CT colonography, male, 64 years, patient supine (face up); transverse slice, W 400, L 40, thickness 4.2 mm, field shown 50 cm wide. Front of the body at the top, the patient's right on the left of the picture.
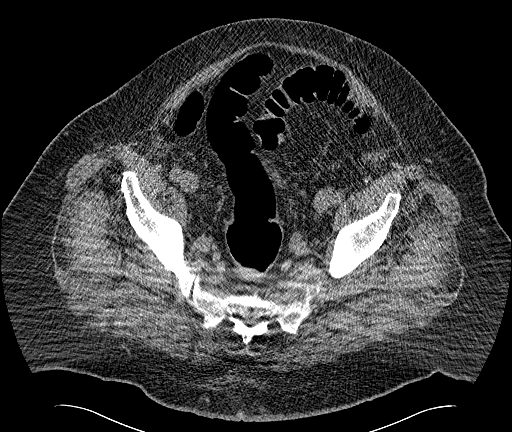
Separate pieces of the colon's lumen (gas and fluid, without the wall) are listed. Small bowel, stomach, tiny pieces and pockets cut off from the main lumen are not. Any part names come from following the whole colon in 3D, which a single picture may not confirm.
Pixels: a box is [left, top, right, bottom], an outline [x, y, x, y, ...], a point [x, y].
The slice lies about 11 cm below the iliac crests. 6 separate pieces of colon lumen.
Loop of colon, near the midline, at outline [253, 56, 262, 56, 268, 63, 257, 74, 254, 89, 247, 93, 223, 84, 245, 101, 245, 110, 234, 114, 231, 122, 246, 129, 252, 141, 246, 152, 254, 156, 272, 193, 273, 213, 264, 220, 278, 227, 280, 240, 264, 269, 242, 263, 231, 251, 227, 234, 239, 218, 237, 196, 227, 164, 214, 147, 208, 127, 216, 91, 232, 68]: 4.5 cm wide, no fluid. Loop of colon, near the midline, at outline [273, 120, 280, 120, 283, 124, 283, 128, 272, 132, 275, 138, 275, 144, 274, 147, 267, 148, 263, 143, 262, 133, 260, 131, 257, 132, 255, 130, 254, 125, 258, 121, 269, 122]: 1.3 cm wide, gas only. Loop of colon, near the midline, at [266, 100, 282, 115]: 0.8 cm wide, filled with gas. Loop of colon, on the patient's left, at [273, 91, 287, 107]: 0.7 cm wide, gas-filled, no fluid. Loop of colon, on the patient's left, at outline [320, 66, 332, 69, 330, 76, 332, 80, 335, 78, 336, 72, 342, 75, 343, 80, 332, 102, 329, 100, 332, 91, 330, 87, 327, 88, 323, 99, 320, 99, 315, 87, 311, 91, 313, 99, 306, 101, 300, 95, 296, 101, 288, 92, 284, 82, 297, 72, 307, 68, 316, 73, 317, 67]: 2.3 cm wide, no fluid. Loop of colon, on the patient's left, at [338, 88, 345, 103]: 0.5 cm wide, no fluid.